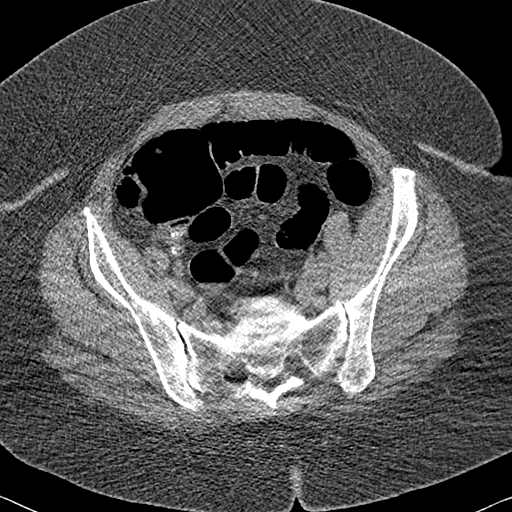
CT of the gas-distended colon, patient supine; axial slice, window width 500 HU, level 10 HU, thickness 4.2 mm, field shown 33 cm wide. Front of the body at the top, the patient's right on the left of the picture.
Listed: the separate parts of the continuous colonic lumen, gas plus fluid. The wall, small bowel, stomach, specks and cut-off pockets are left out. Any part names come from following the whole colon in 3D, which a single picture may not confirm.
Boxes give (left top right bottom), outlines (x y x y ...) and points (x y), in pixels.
The slice lies about 6 cm below the iliac crests. The open lumen of the colon shows in 5 places.
Colon, on the patient's right, at (119 179 136 205): 0.8 cm wide, no fluid. Colon, on the patient's right, at (133 130 220 219): 4.2 cm wide, gas-filled, no fluid. Colon, on the patient's right, at (191 251 232 279): 1.5 cm wide, no fluid. Colon, on the patient's right, at (192 208 229 239): 1.6 cm wide, almost all gas. Colon, near the midline, at outline (246 232 252 233 254 235 256 240 254 243 255 244 253 247 250 248 250 251 246 253 248 255 246 258 241 262 238 262 235 261 232 257 230 257 225 249 228 244 238 235 241 233 245 234): 1.2 cm wide, gas only.